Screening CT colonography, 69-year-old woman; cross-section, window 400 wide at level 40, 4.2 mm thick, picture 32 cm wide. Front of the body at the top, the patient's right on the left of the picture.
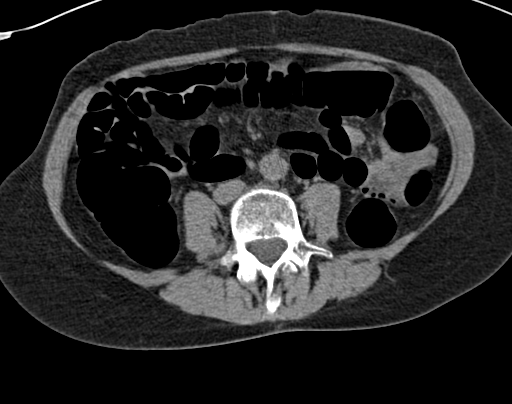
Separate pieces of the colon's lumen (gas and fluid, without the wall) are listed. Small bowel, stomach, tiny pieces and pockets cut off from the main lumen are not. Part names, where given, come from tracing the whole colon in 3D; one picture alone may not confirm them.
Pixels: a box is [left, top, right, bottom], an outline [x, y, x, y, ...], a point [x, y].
Patient prone: fluid settles along the front wall.
Height: about 1 cm above the top of the iliac crests. Colon lumen: 6 pieces.
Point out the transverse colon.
Near the midline, [271, 82, 288, 103], 1.0 cm wide, filled with gas; on the patient's left, [304, 60, 391, 115], 3.0 cm wide, 20% of it is fluid, untagged (20 HU), up to 10 mm deep, fluid at [321, 60, 388, 75]; on the patient's left, [388, 102, 427, 150], 2.0 cm wide, gas only.
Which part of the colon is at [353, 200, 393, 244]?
Descending colon, 2.3 cm wide, gas-filled, no fluid.
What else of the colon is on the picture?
Ascending colon near the cecum, on the patient's right, outline [113, 147, 130, 149, 143, 159, 120, 162, 120, 171, 155, 168, 167, 180, 168, 195, 154, 206, 167, 206, 172, 213, 176, 248, 162, 263, 148, 264, 133, 257, 110, 236, 103, 226, 105, 218, 96, 216, 80, 192, 78, 179, 83, 161], 3.5 cm wide, gas-filled, no fluid.
Descending colon near the sigmoid colon, on the patient's left, [407, 177, 427, 202], 1.0 cm wide, filled with gas.